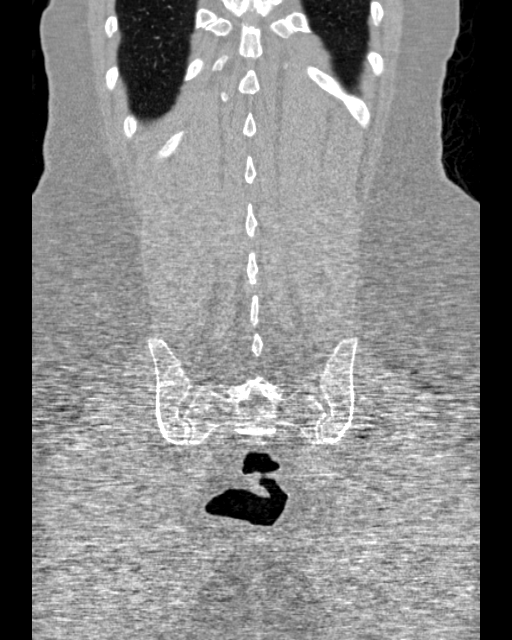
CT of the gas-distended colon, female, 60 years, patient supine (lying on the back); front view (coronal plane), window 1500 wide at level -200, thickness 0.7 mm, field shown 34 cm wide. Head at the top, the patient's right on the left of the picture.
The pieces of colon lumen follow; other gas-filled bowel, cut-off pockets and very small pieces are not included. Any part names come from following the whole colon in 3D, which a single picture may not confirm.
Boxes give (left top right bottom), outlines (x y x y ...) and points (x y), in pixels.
The open lumen of the colon shows in 2 places.
Rectum near the sigmoid colon, near the midline, at outline (262 479 273 480 280 491 286 495 282 510 271 524 251 523 248 519 211 513 206 510 206 506 214 498 229 489 241 489 255 495 255 498 270 499 269 488 265 486 270 484 260 483): 1.9 cm wide, gas only. Upper rectum or lowest sigmoid colon, near the midline, at (243 454 278 473): 1.2 cm wide, gas-filled, no fluid.